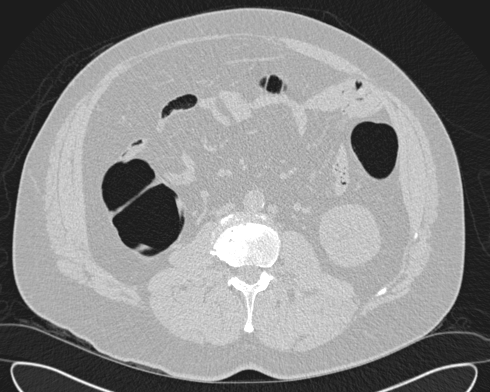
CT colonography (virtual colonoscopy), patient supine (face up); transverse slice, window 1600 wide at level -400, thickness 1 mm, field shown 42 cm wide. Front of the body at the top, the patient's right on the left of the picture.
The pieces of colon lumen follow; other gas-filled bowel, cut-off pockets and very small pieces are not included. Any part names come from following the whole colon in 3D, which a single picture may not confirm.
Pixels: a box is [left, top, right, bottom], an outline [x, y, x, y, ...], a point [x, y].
Level: about 6 cm above the iliac crests. The open lumen of the colon shows in 4 places.
1. Ascending colon near the cecum, on the patient's right: outline [134, 159, 145, 162, 152, 170, 154, 177, 137, 194, 116, 208, 109, 209, 103, 197, 102, 184, 105, 175, 116, 163, 125, 164]; 3.1 cm wide; gas only.
2. Ascending colon, on the patient's right: outline [161, 184, 175, 194, 178, 218, 180, 221, 182, 217, 183, 223, 176, 238, 165, 248, 153, 254, 144, 254, 142, 252, 153, 248, 141, 242, 134, 247, 128, 246, 119, 235, 113, 218, 147, 190]; 4.4 cm wide; filled with gas.
3. Transverse colon, near the midline: [267, 76, 281, 92]; 1.1 cm wide; no fluid.
4. Descending colon, on the patient's left: [351, 122, 397, 177]; 3.6 cm wide; no fluid.